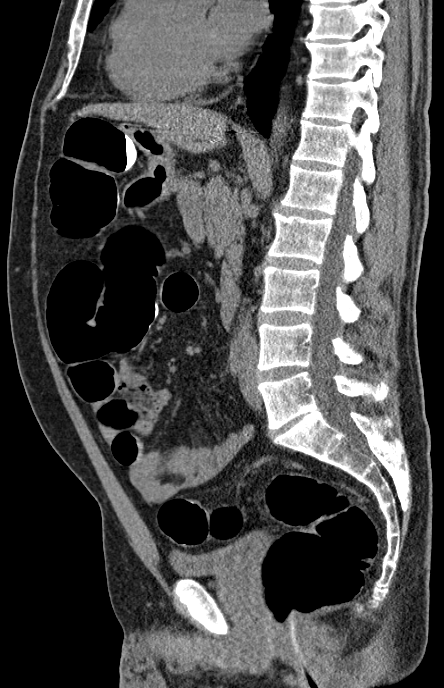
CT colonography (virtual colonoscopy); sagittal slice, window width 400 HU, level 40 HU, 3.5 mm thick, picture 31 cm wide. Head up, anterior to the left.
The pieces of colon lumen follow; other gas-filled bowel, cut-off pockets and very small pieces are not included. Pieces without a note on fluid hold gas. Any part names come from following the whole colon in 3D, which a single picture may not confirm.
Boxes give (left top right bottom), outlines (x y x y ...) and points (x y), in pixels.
Patient supine (lying on the back): fluid settles along the back wall.
The plane lies in the midline. 8 separate pieces of colon lumen.
1. Transverse colon near the right colic (hepatic) flexure: (48 230 161 361); 3.4 cm wide.
2. Transverse colon: (51 160 115 235); 3.8 cm wide.
3. Transverse colon: (65 119 135 170); 2.8 cm wide; 10% of it is fluid, contrast-tagged, about 1190 HU, up to 9 mm deep, fluid at (123 136 135 169).
4. Sigmoid colon: (159 501 205 543); 2.6 cm wide.
5. Sigmoid colon: (212 511 239 536); 1.7 cm wide.
6. Rectum: outline (351 509 363 514 376 538 372 555 349 559 365 565 356 568 361 584 347 600 322 603 306 611 292 605 279 619 269 604 264 571 272 547 289 534 311 535 326 542 318 528); 5.1 cm wide.
7. Upper rectum or lowest sigmoid colon: (268 477 334 524); 3.1 cm wide.
8. Upper rectum or lowest sigmoid colon: (331 498 345 509); 0.6 cm wide.